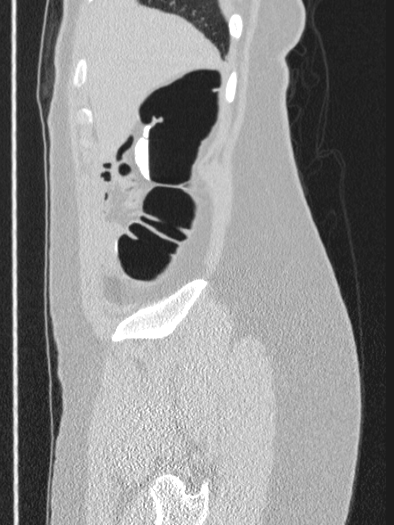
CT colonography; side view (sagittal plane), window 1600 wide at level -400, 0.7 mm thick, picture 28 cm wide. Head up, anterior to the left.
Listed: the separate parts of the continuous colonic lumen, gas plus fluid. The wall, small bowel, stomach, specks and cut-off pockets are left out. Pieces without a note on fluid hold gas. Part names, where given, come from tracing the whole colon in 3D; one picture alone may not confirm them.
In pixels: boxes by their left, top, right and bottom edges, outlines as x,y pairs in turn, points as (x, y).
Position: prone (lying on the front), as the fluid layers on the anterior side.
The plane lies 11 cm right of the midline. 3 separate pieces of colon lumen.
1. Cecum: outline (134,223,140,224,154,235,176,245,174,251,168,254,168,262,150,279,129,275,123,268,119,254,114,250,115,240,123,235,133,240,139,238,129,227); 2.8 cm wide; a little fluid, contrast-tagged, about 290 HU, up to 4 mm deep, fluid at (l=114, t=239, r=118, b=253).
2. Hepatic flexure running into the ascending colon: (l=135, t=71, r=219, b=183); 3.9 cm wide; fluid fills about 10%, tagged (1000 HU), up to 13 mm deep, fluid at (l=135, t=125, r=153, b=179).
3. Cecum: (l=141, t=187, r=193, b=240); 2.5 cm wide.